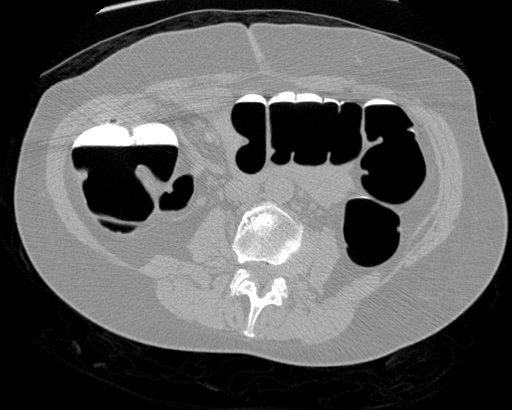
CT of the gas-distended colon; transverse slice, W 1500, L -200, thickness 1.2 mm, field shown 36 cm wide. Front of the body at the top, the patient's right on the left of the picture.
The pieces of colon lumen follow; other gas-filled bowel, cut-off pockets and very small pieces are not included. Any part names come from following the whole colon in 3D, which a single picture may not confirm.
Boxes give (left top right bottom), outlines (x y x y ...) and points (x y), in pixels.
Patient prone: fluid settles along the front wall.
The slice lies about 3 cm above the iliac crests. Colon lumen: 5 pieces.
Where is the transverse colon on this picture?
On the patient's left, (232 92 361 173), 4.2 cm wide, 10% of it is fluid, tagged (980 HU), up to 11 mm deep, fluid at (237 92 341 106); on the patient's left, (361 100 424 203), 3.9 cm wide, a little fluid, tagged (820 HU), up to 6 mm deep, fluid at (366 100 395 107).
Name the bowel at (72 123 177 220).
Cecum near the ascending colon, 3.9 cm wide, 30% of it is fluid, contrast-tagged, about 780 HU, up to 19 mm deep, fluid at (73 123 177 149).
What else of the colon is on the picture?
Upper cecum or lowest ascending colon, on the patient's right, (102 222 132 231), 0.4 cm wide, gas-filled, no fluid.
Descending colon, on the patient's left, (344 199 399 266), 3.6 cm wide, no fluid.
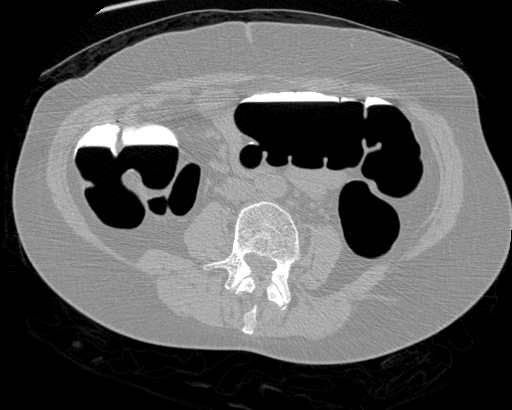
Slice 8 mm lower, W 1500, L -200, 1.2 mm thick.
The open lumen of the colon shows in 3 places.
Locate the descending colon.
On the patient's left, (339 181 399 257), 3.8 cm wide, filled with gas.
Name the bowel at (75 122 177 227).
Cecum near the ascending colon, 3.8 cm wide, fluid fills about 30%, tagged bright, near 690 HU, up to 26 mm deep, fluid at (75 122 176 158).
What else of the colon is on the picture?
Transverse colon, on the patient's left, outline (280 92 353 98 362 105 364 120 368 116 367 98 388 102 409 122 419 147 422 170 415 186 406 194 393 196 366 177 362 172 365 158 380 150 382 143 377 141 368 146 364 137 360 140 361 157 353 166 329 168 328 157 323 156 320 167 302 167 292 163 291 154 285 164 272 165 267 161 266 150 261 151 257 165 245 166 240 159 241 151 260 143 238 127 236 109 243 99), 4.8 cm wide, 10% of it is fluid, tagged bright, near 950 HU, up to 9 mm deep, fluid at (241 92 352 104) and (365 97 389 108).
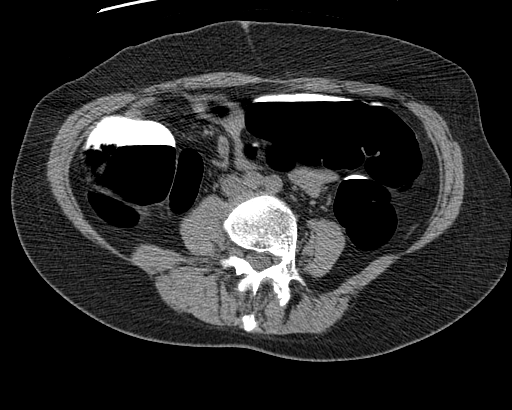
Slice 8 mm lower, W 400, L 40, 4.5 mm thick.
5 separate pieces of colon lumen.
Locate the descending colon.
On the patient's left, (334 180 395 247), 2.9 cm wide, gas-filled; some tagged residue lies along the wall.
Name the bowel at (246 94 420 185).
Transverse colon, 4.5 cm wide, about 5% fluid, contrast-tagged, about 880 HU, up to 7 mm deep, fluid at (255 94 350 103).
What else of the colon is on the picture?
Cecum, on the patient's right, (89 115 174 202), 4.4 cm wide, 45% of it is fluid, contrast-tagged, about 690 HU, up to 32 mm deep, fluid at (89 115 174 160).
Upper cecum or lowest ascending colon, on the patient's right, outline (91 196 111 201 113 204 131 212 134 216 133 220 128 224 122 224 115 223 106 219 98 212 94 206 90 199), 1.2 cm wide, no fluid.
Sigmoid colon, near the midline, (271 154 287 166), 0.7 cm wide, gas-filled, no fluid.